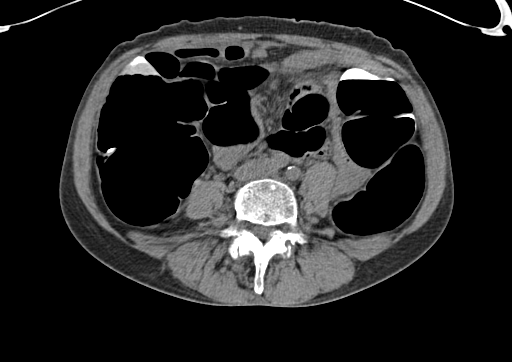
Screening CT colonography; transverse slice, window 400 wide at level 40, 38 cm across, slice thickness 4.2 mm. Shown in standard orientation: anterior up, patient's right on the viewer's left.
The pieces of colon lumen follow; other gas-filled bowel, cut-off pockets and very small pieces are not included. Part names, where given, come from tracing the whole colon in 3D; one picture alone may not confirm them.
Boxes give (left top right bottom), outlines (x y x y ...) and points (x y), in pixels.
Position: prone, as the fluid layers on the front side.
Height: about 1 cm above the iliac crests. The open lumen of the colon shows in 4 places.
Cecum near the ascending colon, on the patient's right, at (99 57 207 224): 5.8 cm wide, fluid fills about 5%, near 150 HU, up to 15 mm deep, fluid at (120 57 157 76). Transverse colon, near the midline, at (204 83 254 143): 2.8 cm wide, filled with gas. Descending colon near the sigmoid colon, on the patient's left, at outline (410 146 420 154 423 182 409 214 385 229 365 233 343 229 336 221 335 210 358 194 367 193 371 180): 3.7 cm wide, filled with gas. Transverse colon, on the patient's left, at (338 69 412 165): 3.4 cm wide, fluid fills about 5%, tagged bright, near 1090 HU, up to 9 mm deep, fluid at (342 69 376 80).